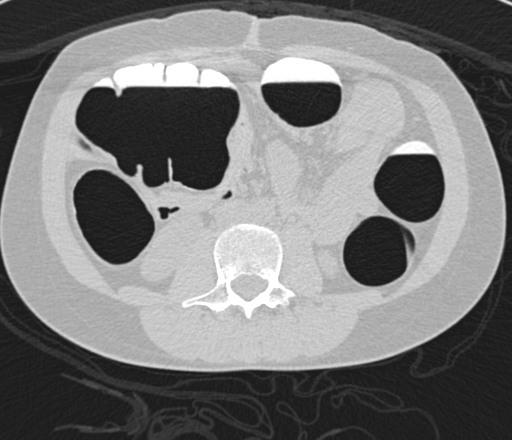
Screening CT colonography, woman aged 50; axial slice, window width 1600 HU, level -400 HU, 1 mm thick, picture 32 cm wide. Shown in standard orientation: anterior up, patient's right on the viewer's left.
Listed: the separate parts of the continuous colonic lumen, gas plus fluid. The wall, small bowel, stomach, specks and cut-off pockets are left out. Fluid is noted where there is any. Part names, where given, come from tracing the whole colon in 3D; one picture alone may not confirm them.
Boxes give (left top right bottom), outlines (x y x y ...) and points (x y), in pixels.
Patient prone (face down): fluid settles along the anterior wall.
Height: about 4 cm above the top of the iliac crests. Colon lumen: 5 pieces.
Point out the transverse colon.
On the patient's left, (261 57 340 126), 4.1 cm wide, about 35% fluid, tagged (560 HU), up to 19 mm deep, fluid at (261 57 340 86); on the patient's left, (374 141 443 221), 4.1 cm wide, about 10% fluid, tagged bright, near 390 HU, up to 10 mm deep, fluid at (390 141 433 156).
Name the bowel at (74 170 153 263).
Ascending colon near the hepatic flexure, 4.1 cm wide.
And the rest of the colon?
Cecum near the ascending colon, on the patient's right, (76 63 238 188), 5.8 cm wide, fluid fills about 15%, contrast-tagged, about 660 HU, up to 17 mm deep, fluid at (122 63 234 90) and (92 75 114 89).
Descending colon, on the patient's left, (344 217 413 285), 3.8 cm wide.